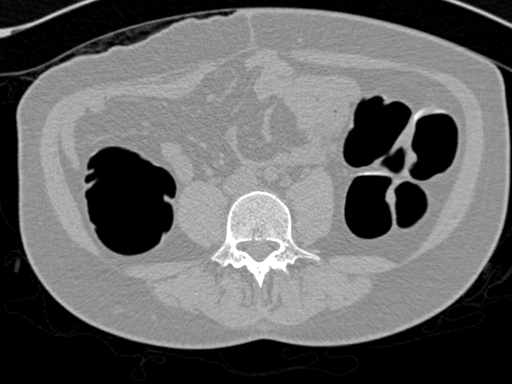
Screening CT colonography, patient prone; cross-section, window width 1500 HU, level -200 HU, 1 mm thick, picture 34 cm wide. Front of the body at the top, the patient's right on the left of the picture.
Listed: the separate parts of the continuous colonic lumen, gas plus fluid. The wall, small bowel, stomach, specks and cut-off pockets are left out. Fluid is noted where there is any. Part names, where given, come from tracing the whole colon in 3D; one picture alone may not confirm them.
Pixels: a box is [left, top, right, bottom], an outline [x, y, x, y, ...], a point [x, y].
Height: about 2 cm above the iliac crests. The open lumen of the colon shows in 6 places.
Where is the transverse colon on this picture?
On the patient's left, outline [373, 97, 380, 97, 385, 106, 399, 102, 409, 109, 410, 114, 386, 153, 368, 164, 353, 166, 344, 157, 346, 138, 355, 126, 358, 104], 3.0 cm wide; on the patient's left, [382, 148, 403, 172], 1.0 cm wide; on the patient's left, [410, 110, 456, 179], 2.9 cm wide, fluid fills about 5%, up to 6 mm deep, fluid at [418, 110, 440, 118].
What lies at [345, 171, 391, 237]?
Descending colon, 2.9 cm wide, a little fluid, tagged (290 HU), up to 4 mm deep, fluid at [369, 171, 385, 176].
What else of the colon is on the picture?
Ascending colon, on the patient's right, [85, 147, 175, 254], 4.9 cm wide.
Descending colon, on the patient's left, [395, 182, 426, 227], 2.0 cm wide.